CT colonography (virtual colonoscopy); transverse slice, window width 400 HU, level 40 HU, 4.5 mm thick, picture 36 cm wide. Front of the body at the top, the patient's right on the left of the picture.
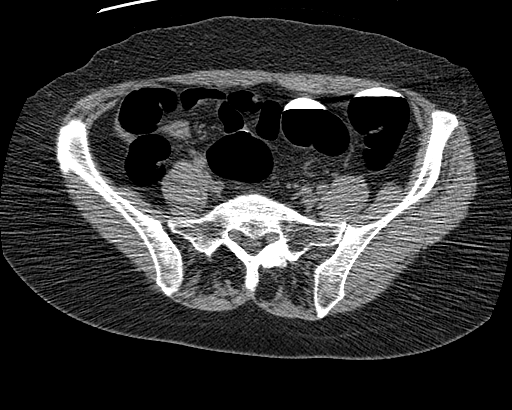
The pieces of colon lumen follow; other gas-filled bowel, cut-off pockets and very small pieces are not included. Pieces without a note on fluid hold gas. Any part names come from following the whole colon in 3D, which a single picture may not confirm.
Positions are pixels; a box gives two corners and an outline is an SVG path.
The fluid lies against the anterior wall of the bowel, so the patient is prone (lying on the front).
The slice lies about 4 cm below the iliac crests. The open lumen of the colon shows in 3 places.
1. Sigmoid colon, near the midline: x1=207 y1=132 x2=270 y2=179; 3.0 cm wide.
2. Sigmoid colon, on the patient's left: x1=283 y1=99 x2=347 y2=153; 2.9 cm wide; about 15% fluid, contrast-tagged, about 1900 HU, up to 8 mm deep, fluid at x1=285 y1=99 x2=324 y2=110.
3. Junction of the sigmoid and descending colon, on the patient's left: outline M377 88L402 96L407 107V119L397 142L389 151L388 158L379 166H373L366 151L375 149L367 144V140L382 134L389 127L376 123L371 128L360 130L352 122L349 110L358 93Z; 2.5 cm wide; 10% of it is fluid, contrast-tagged, about 940 HU, up to 8 mm deep, fluid at x1=355 y1=88 x2=402 y2=98.